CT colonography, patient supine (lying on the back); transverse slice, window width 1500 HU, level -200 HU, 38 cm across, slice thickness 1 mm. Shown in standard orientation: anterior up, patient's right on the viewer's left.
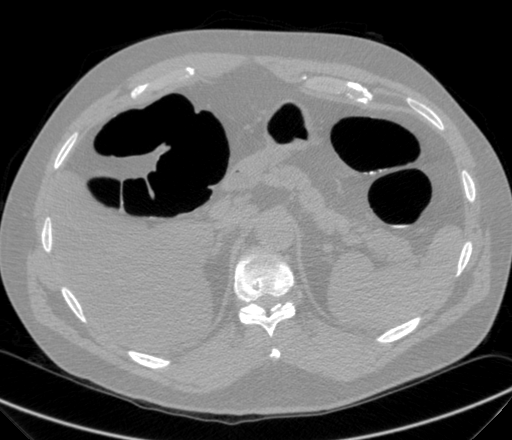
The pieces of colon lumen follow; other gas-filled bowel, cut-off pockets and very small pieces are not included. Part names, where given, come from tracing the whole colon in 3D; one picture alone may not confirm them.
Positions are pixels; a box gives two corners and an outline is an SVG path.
Height: about 18 cm above the top of the iliac crests. Colon lumen: 4 pieces.
1. Hepatic flexure, on the patient's right: x1=89 y1=178 x2=119 y2=206; 1.8 cm wide; no fluid.
2. Transverse colon running into the hepatic flexure, on the patient's right: outline M171 94L184 97L195 114L209 112L220 124L228 148L224 173L206 186L211 191L207 199L191 210L165 216L130 213L125 207L124 181L142 179L154 200L148 175L157 170L160 157L171 145L163 141L144 153L103 154L95 147L96 137L118 115L142 110Z; 4.3 cm wide; gas only.
3. Transverse colon near the left colic (splenic) flexure, on the patient's left: x1=331 y1=117 x2=419 y2=170; 3.9 cm wide; gas-filled, no fluid.
4. Descending colon near the left colic (splenic) flexure, on the patient's left: x1=369 y1=169 x2=430 y2=227; 3.8 cm wide; under 5% fluid, tagged bright, near 210 HU, up to 4 mm deep, fluid at x1=391 y1=223 x2=407 y2=227.